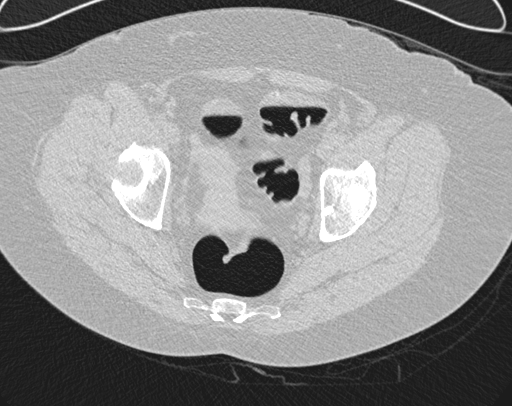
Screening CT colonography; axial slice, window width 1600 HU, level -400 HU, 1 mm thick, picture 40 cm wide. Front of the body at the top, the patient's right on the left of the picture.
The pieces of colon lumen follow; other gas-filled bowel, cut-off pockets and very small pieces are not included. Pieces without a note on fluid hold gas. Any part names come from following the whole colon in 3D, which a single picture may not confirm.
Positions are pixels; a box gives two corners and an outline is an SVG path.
The fluid lies against the front wall of the bowel, so the patient is prone (lying on the front).
The slice lies about 12 cm below the top of the iliac crests. Colon lumen: 4 pieces.
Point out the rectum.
Near the midline, x1=193 y1=236 x2=283 y2=296, 3.5 cm wide.
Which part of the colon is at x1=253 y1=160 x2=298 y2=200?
Sigmoid colon, 2.0 cm wide.
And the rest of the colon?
Cecum near the ascending colon, on the patient's right, x1=203 y1=98 x2=240 y2=136, 2.8 cm wide, 50% of it is fluid, untagged (40 HU), up to 16 mm deep, fluid at x1=203 y1=98 x2=240 y2=117.
Sigmoid colon, near the midline, x1=260 y1=90 x2=325 y2=135, 2.4 cm wide, about 45% fluid, not tagged, about 50 HU, up to 15 mm deep, fluid at x1=261 y1=90 x2=322 y2=108.
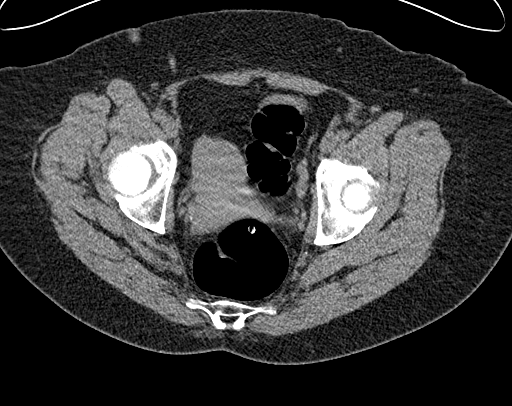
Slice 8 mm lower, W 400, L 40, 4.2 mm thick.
The open lumen of the colon shows in 3 places.
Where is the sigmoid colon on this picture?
Near the midline, outline M256 143L263 146L271 155L280 156L277 158L278 163H288V169L280 171L277 175L279 180L286 177L283 184L285 188L283 190L275 191L272 187L262 189L260 184L264 181V177L261 175L255 178L250 176L248 166H255L258 161L256 158H249L247 150Z, 1.7 cm wide; near the midline, outline M276 95H291L293 97L291 108L302 119L303 123L298 133L291 128L283 131L285 137L294 139V146L290 153H285L268 140L258 137L253 129V120L257 115L263 116L265 119L269 117L264 110L268 106L265 104L267 98Z, 2.1 cm wide, fluid fills about 15%, not tagged, about 50 HU, up to 10 mm deep, fluid at x1=265 y1=95 x2=293 y2=107.
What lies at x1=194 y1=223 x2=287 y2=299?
Rectum, 3.7 cm wide.
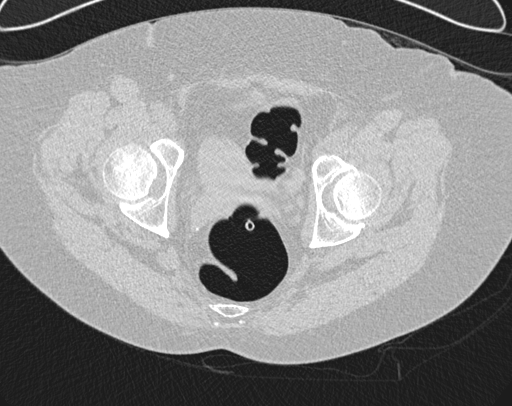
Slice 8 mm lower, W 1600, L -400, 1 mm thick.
2 separate pieces of colon lumen.
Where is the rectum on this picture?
Near the midline, x1=200 y1=206 x2=287 y2=300, 4.5 cm wide.
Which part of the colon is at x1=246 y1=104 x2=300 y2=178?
Sigmoid colon, 2.3 cm wide, almost all gas.